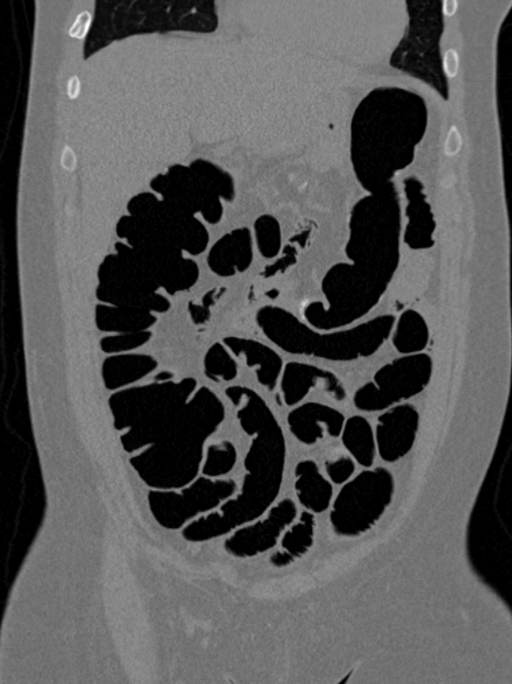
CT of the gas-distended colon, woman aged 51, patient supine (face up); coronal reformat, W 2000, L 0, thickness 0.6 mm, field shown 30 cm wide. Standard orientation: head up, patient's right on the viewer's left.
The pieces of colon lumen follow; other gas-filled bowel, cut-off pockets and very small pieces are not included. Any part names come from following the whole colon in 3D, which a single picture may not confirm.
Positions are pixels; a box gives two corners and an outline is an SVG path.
The open lumen of the colon shows in 5 places.
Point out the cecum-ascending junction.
On the patient's right, x1=103 y1=355 x2=155 y2=388, 1.7 cm wide, gas-filled, no fluid.
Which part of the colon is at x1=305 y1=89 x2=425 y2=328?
Transverse colon near the left colic (splenic) flexure, 4.0 cm wide, gas only.
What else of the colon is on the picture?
Right colic (hepatic) flexure running into the ascending colon, on the patient's right, outline M197 160L226 173L232 192L230 198L218 195L221 212L215 222L199 209L192 213L207 241L198 253L182 247L180 256L195 263L196 279L172 294L164 286L154 289L168 306L148 311L155 318L140 330L149 333L142 343L103 350V339L125 333L99 328L96 318L98 304L117 306L98 298L100 266L118 253L116 243L133 247L120 237L117 224L132 215L128 205L139 194L164 200L151 185L157 176Z, 3.5 cm wide, no fluid.
Cecum, on the patient's right, x1=110 y1=378 x2=222 y2=486, 3.4 cm wide, filled with gas.
Sigmoid colon, on the patient's left, x1=331 y1=468 x2=391 y2=533, 2.5 cm wide, no fluid.